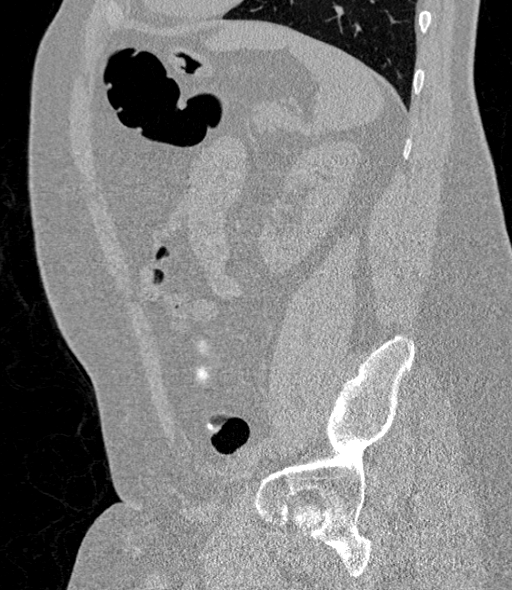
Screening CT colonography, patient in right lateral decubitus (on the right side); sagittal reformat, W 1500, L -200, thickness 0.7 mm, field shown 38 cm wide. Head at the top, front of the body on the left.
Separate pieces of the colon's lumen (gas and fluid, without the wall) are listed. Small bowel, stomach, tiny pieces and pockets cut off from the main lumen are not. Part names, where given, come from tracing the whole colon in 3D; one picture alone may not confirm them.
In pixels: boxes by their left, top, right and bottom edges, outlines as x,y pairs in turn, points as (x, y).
The plane lies 6 cm left of the midline. 2 separate pieces of colon lumen.
1. Transverse colon near the left colic (splenic) flexure: outline (125,49,133,49,132,56,148,52,160,61,165,76,177,84,178,109,184,109,187,100,197,95,210,94,218,99,221,112,217,124,208,125,196,144,177,146,148,138,142,135,140,126,130,127,121,122,117,112,123,109,111,105,107,91,112,84,105,83,104,72,109,57); 4.2 cm wide; filled with gas.
2. Sigmoid colon: (l=211, t=417, r=249, b=453); 2.0 cm wide; filled with gas.